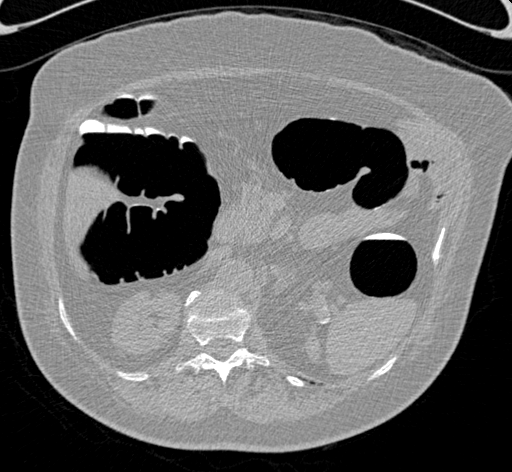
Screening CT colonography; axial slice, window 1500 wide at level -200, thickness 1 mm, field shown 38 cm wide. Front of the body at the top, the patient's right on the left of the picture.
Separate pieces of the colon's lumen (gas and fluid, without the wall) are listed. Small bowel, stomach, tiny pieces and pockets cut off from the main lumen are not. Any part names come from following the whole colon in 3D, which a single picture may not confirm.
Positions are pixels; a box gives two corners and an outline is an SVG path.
Position: prone, as the fluid layers on the front side.
Level: about 10 cm above the iliac crests. Colon lumen: 4 pieces.
1. Colonic loop, on the patient's right: outline M86 120L151 128L166 140L174 137L180 150L182 137L191 139L220 202L199 258L170 273L164 268L160 276L147 278L135 270L137 279L131 281L122 276L116 283L101 281L81 250L98 215L102 211L103 221L113 204L122 203L129 234L132 207H149L155 220L158 211L167 213L166 202L185 197L179 192L148 197L144 188L128 195L118 187V174L113 181L97 164L75 165Z; 4.4 cm wide; fluid fills about 5%, tagged (840 HU), fluid at x1=80 y1=120 x2=162 y2=137 and x1=181 y1=137 x2=191 y2=143.
2. Colonic loop, on the patient's right: outline M122 94H128L135 97L145 95L152 96L153 97L150 103L151 106L145 113H142L140 101L136 100L135 103L137 114L135 116L125 118L112 116L107 113L105 111V106L113 104L117 97Z; 1.7 cm wide; fluid fills about 20%, tagged (420 HU), up to 6 mm deep, fluid at x1=117 y1=94 x2=153 y2=101.
3. Colonic loop, on the patient's left: x1=272 y1=118 x2=407 y2=208; 5.1 cm wide; no fluid.
4. Colonic loop, on the patient's left: x1=350 y1=233 x2=416 y2=296; 4.6 cm wide; about 5% fluid, contrast-tagged, about 1030 HU, up to 6 mm deep, fluid at x1=365 y1=233 x2=403 y2=240.